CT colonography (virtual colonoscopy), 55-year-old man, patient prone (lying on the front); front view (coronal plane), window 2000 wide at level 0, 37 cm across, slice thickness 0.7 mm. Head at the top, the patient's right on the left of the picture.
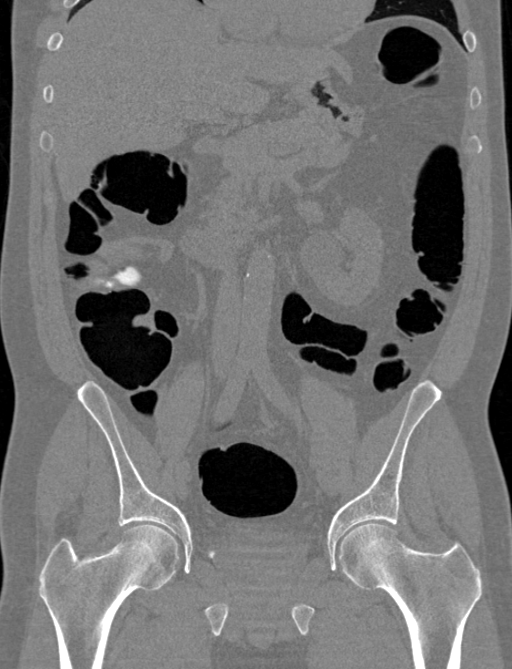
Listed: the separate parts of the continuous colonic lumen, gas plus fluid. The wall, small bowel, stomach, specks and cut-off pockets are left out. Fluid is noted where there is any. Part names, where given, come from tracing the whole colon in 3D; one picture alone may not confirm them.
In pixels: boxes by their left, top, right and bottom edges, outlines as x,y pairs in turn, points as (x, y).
9 separate pieces of colon lumen.
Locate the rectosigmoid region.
Near the midline, (l=199, t=443, r=296, b=516), 5.2 cm wide.
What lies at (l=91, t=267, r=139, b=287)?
Cecum, 1.3 cm wide, fluid-filled, almost no gas, contrast-tagged, about 680 HU.
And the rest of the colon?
Cecum, on the patient's right, outline (132,289,143,292,149,305,145,312,133,316,131,326,147,329,148,336,160,333,171,347,169,359,157,376,146,386,138,383,136,388,129,389,90,358,81,340,81,329,94,323,90,319,80,320,76,306,78,299,90,292,105,296,112,291), 4.1 cm wide.
Transverse colon running into the hepatic flexure, on the patient's right, (l=91, t=152, r=185, b=224), 4.1 cm wide.
Sigmoid-descending junction, on the patient's left, outline (400,360,402,361,402,377,404,378,405,375,409,372,408,376,397,383,396,387,386,387,382,390,378,389,375,386,374,382,376,368,380,364,397,362), 1.8 cm wide.
Left colic (splenic) flexure, on the patient's left, (l=379, t=27, r=439, b=83), 3.5 cm wide.
Descending colon, on the patient's left, (l=382, t=344, r=396, b=356), 0.8 cm wide.
Descending colon, on the patient's left, outline (418,289,426,291,429,300,440,313,441,319,438,324,436,321,432,323,433,329,424,332,408,330,409,335,397,324,397,310,400,307,401,300,414,300,415,297,413,294), 2.3 cm wide.
Descending colon, on the patient's left, (l=412, t=146, r=463, b=288), 3.5 cm wide.